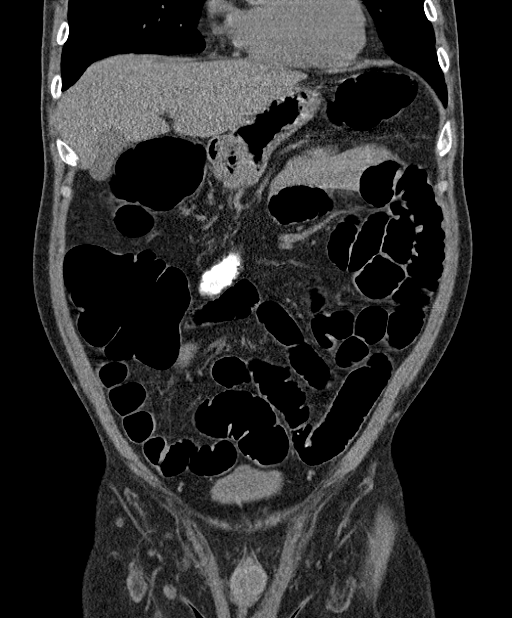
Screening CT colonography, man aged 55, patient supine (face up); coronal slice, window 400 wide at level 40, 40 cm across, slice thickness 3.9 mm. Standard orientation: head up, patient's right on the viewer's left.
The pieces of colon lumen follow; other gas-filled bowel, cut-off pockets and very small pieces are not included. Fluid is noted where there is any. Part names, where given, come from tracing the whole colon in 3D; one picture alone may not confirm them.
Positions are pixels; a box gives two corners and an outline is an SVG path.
The open lumen of the colon shows in 8 places.
1. Cecum near the ascending colon, on the patient's right: x1=64 y1=246 x2=188 y2=367; 5.2 cm wide.
2. Transverse colon near the hepatic flexure, on the patient's right: x1=114 y1=138 x2=201 y2=209; 4.7 cm wide.
3. Transverse colon, on the patient's right: x1=116 y1=206 x2=150 y2=234; 2.1 cm wide.
4. Sigmoid colon, near the midline: outline M227 391L248 393L253 399L257 397L268 405L274 418L271 427H279L287 441L281 457L261 462L257 457L245 454L239 442L250 433V429L246 428L236 438L231 433L232 421L226 425L224 436L211 434L200 427L198 416L201 406L207 400L205 407L210 408L215 398Z; 2.6 cm wide.
5. Transverse colon, near the midline: outline M229 255H236L238 258L239 263L235 276L217 293H202L201 283L203 275Z; 1.8 cm wide; fluid-filled, almost no gas, tagged bright, near 510 HU.
6. Sigmoid colon, near the midline: outline M260 365H267L282 373L284 378L281 382L283 384H295L294 388L302 397L296 409H306L305 419L297 425H291L285 409L272 402L269 394L264 392L260 380L256 378V368Z; 1.9 cm wide.
7. Sigmoid colon near the descending colon, on the patient's left: outline M375 356L383 357L388 365V376L379 393L365 414L361 415L353 434L343 439L342 449L309 464L296 446L297 438L308 427L301 448L310 449L314 445L315 432L328 423V415L351 373L363 368L374 369L370 362Z; 2.6 cm wide.
8. Splenic flexure running into the transverse colon, on the patient's left: x1=331 y1=75 x2=414 y2=129; 3.5 cm wide.